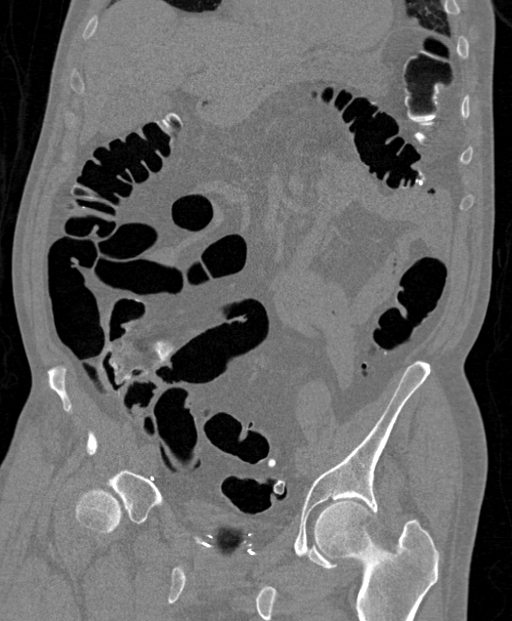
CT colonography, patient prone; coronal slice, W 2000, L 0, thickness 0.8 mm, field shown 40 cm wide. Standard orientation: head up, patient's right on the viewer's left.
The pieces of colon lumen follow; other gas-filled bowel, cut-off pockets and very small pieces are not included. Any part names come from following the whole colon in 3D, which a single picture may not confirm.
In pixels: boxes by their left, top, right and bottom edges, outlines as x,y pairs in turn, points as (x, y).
12 separate pieces of colon lumen.
1. Transverse colon, on the patient's right: (l=65, t=217, r=115, b=237); 1.4 cm wide; gas only.
2. Transverse colon running into the hepatic flexure, on the patient's right: outline (169,114,179,117,180,126,168,137,169,153,166,156,157,148,153,151,161,161,160,168,153,171,141,159,139,162,147,171,145,179,136,181,127,167,124,171,131,181,119,173,115,175,131,185,127,196,113,192,118,200,114,203,102,196,87,197,73,192,75,185,92,189,77,179,87,161,102,165,94,156,98,148,110,151,110,142,119,139,125,143,131,133,145,139,143,127,149,123,155,123,162,131,160,122); 2.2 cm wide; about 10% fluid, contrast-tagged, about 230 HU, fluid at (l=160, t=114, r=180, b=136).
3. Transverse colon, on the patient's right: (l=77, t=200, r=114, b=213); 0.6 cm wide; gas-filled, no fluid.
4. Sigmoid colon, on the patient's right: (l=154, t=388, r=196, b=459); 2.8 cm wide; filled with gas.
5. Sigmoid colon, near the midline: outline (219,413,229,415,239,422,241,426,237,437,239,443,248,436,249,430,264,438,268,446,266,455,252,463,213,444,204,429,206,422); 2.5 cm wide; gas only.
6. Sigmoid colon, near the midline: (l=222, t=477, r=272, b=512); 2.3 cm wide; filled with gas.
7. Transverse colon, on the patient's left: (l=322, t=88, r=332, b=100); 0.7 cm wide; no fluid.
8. Transverse colon, on the patient's left: (l=335, t=90, r=351, b=109); 0.9 cm wide; filled with gas.
9. Transverse colon, on the patient's left: outline (356,98,365,98,369,106,376,108,371,114,372,118,384,113,394,120,397,132,388,136,384,145,400,137,403,142,396,156,408,143,419,155,409,165,416,172,412,184,409,177,405,184,406,178,403,176,397,187,390,187,387,182,390,170,386,170,379,178,362,160,355,142,356,133,350,130,356,117,347,122,343,118,345,110); 2.4 cm wide; gas, with bright residue at its wall.
10. Sigmoid colon, on the patient's left: outline (425,257,436,259,445,267,440,295,426,316,412,327,407,338,390,348,383,347,374,338,375,330,381,329,379,320,390,308,396,308,403,319,408,318,407,308,398,299,399,292,405,289,400,282,405,273); 3.0 cm wide; gas-filled, no fluid.
11. Transverse colon near the left colic (splenic) flexure, on the patient's left: (l=404, t=39, r=450, b=125); 3.0 cm wide; gas-filled; some tagged residue lies along the wall.
12. Transverse colon, on the patient's left: (l=414, t=132, r=425, b=142); 0.6 cm wide; fluid-filled, almost no gas, contrast-tagged, about 890 HU.